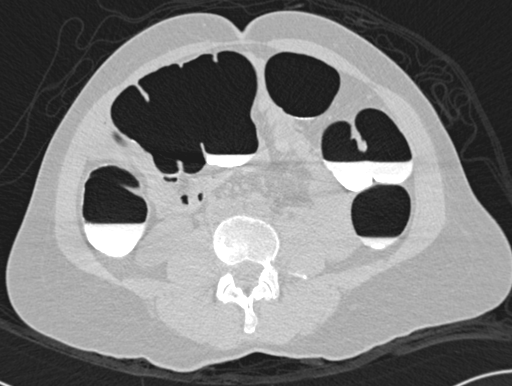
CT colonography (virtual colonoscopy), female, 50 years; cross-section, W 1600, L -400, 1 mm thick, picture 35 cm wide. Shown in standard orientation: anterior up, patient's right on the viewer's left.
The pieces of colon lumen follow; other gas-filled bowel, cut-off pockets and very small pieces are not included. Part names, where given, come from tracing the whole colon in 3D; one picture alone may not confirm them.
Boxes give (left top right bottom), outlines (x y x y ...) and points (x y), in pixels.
Position: supine, as the fluid layers on the posterior side.
Level: about 2 cm above the top of the iliac crests. Colon lumen: 5 pieces.
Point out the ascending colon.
On the patient's right, (83 166 146 256), 4.0 cm wide, fluid fills about 35%, tagged bright, near 780 HU, up to 24 mm deep, fluid at (85 221 145 256).
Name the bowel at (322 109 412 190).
Transverse colon, 3.1 cm wide, fluid fills about 40%, contrast-tagged, about 550 HU, up to 22 mm deep, fluid at (323 158 412 190).
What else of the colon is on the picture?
Cecum near the ascending colon, on the patient's right, (111 51 257 172), 5.4 cm wide, about 5% fluid, tagged bright, near 1420 HU, up to 11 mm deep, fluid at (207 151 255 166).
Transverse colon, on the patient's left, (265 53 339 116), 4.1 cm wide, filled with gas.
Descending colon, on the patient's left, (352 186 409 249), 3.7 cm wide, fluid fills about 15%, contrast-tagged, about 320 HU, up to 11 mm deep, fluid at (357 234 398 249).